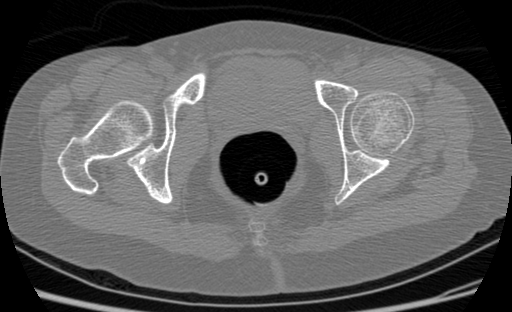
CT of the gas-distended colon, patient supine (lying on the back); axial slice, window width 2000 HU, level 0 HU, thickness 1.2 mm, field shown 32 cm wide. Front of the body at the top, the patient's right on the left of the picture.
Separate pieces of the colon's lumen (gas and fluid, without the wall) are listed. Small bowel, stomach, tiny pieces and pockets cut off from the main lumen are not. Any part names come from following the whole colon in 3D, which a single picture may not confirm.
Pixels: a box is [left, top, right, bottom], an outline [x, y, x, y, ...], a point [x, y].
The slice lies about 14 cm below the top of the iliac crests. The open lumen of the colon shows in one place.
1. Rectum, near the midline: [220, 132, 295, 202]; 4.0 cm wide; filled with gas.